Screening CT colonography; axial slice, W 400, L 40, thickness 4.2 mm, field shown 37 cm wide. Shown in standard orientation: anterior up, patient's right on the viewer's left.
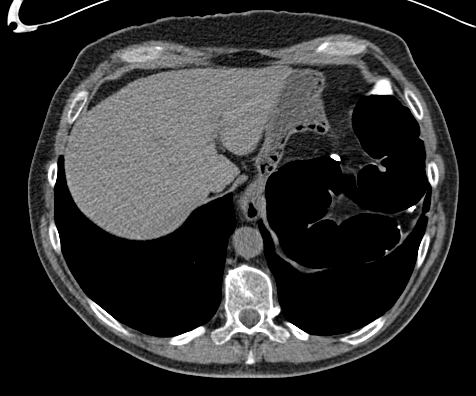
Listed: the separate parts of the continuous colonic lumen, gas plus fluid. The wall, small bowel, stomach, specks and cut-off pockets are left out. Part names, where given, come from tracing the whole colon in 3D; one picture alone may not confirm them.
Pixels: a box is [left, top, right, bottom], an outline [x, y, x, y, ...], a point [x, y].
Patient prone: fluid settles along the anterior wall.
The slice lies about 17 cm above the top of the iliac crests. The open lumen of the colon shows in 2 places.
1. Colon, on the patient's left: outline [330, 158, 338, 162, 338, 190, 325, 186, 329, 202, 319, 208, 324, 213, 307, 221, 304, 230, 330, 221, 338, 231, 351, 219, 371, 215, 394, 222, 398, 237, 375, 257, 311, 266, 285, 251, 269, 219, 267, 183, 288, 164]; 4.4 cm wide; gas, with bright residue at its wall.
2. Colon, on the patient's left: [354, 80, 425, 211]; 4.2 cm wide; fluid fills about 5%, tagged (270 HU), up to 14 mm deep, fluid at [368, 80, 394, 97].